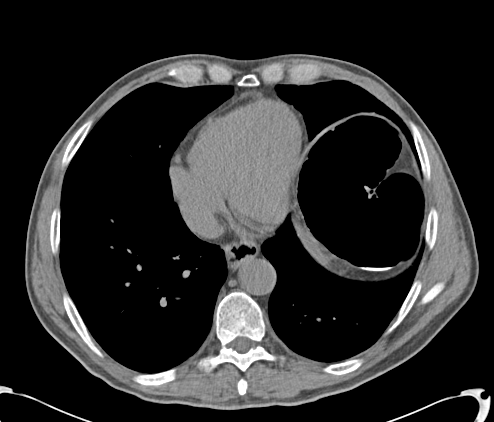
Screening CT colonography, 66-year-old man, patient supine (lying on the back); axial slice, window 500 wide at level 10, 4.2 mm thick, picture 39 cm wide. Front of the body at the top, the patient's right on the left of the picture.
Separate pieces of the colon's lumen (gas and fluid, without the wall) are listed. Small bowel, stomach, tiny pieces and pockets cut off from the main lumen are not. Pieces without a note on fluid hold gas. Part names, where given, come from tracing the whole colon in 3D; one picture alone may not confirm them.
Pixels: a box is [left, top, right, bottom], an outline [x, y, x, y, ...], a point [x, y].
The slice lies about 23 cm above the top of the iliac crests. The open lumen of the colon shows in one place.
Loop of colon, on the patient's left, at [299, 117, 422, 266]: 5.3 cm wide, gas-filled; some tagged residue lies along the wall.
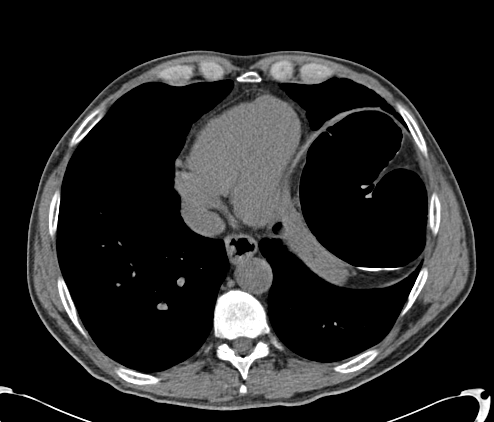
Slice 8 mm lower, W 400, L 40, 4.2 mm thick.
One piece of colon lumen.
Loop of colon, on the patient's left, at [301, 112, 425, 266]: 5.6 cm wide, gas, with bright residue at its wall.
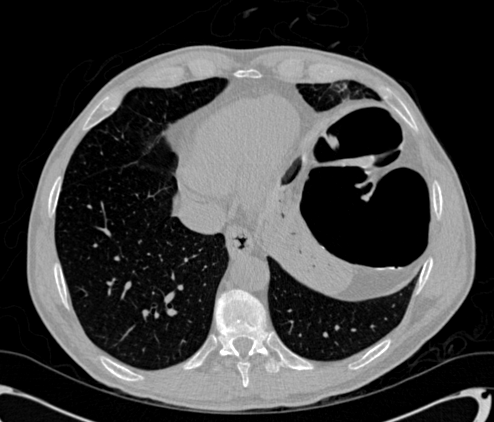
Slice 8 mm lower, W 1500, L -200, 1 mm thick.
3 separate pieces of colon lumen.
Loop of colon, on the patient's left, at [300, 167, 429, 267]: 5.6 cm wide, gas, with bright residue at its wall. Loop of colon, on the patient's left, at outline [372, 107, 385, 110, 398, 124, 401, 141, 395, 148, 325, 161, 316, 158, 314, 149, 319, 138, 323, 138, 332, 150, 339, 148, 337, 136, 327, 133, 333, 124, 356, 110]: 3.6 cm wide. Loop of colon, on the patient's left, at [375, 151, 399, 165]: 0.6 cm wide.